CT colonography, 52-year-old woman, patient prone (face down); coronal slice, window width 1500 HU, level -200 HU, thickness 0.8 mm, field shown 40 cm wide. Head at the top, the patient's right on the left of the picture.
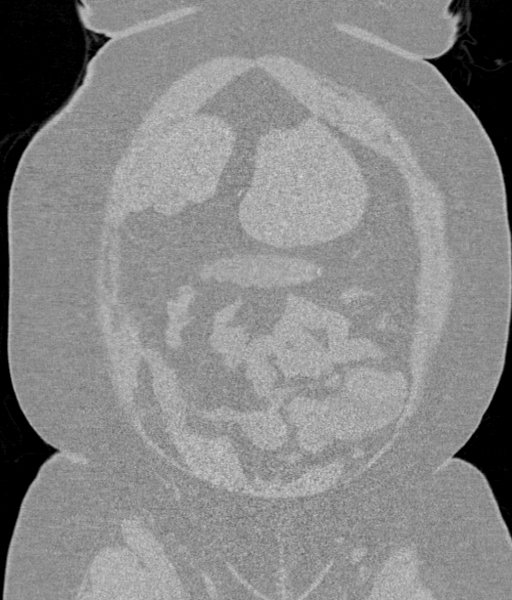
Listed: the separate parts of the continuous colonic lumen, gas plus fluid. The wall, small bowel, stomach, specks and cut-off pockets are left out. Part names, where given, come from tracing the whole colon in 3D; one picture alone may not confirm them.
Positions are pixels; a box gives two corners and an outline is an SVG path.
3 separate pieces of colon lumen.
1. Cecum, on the patient's right: x1=122 y1=325 x2=138 y2=343; 0.5 cm wide; fluid-filled, almost no gas, not tagged, about 80 HU.
2. Transverse colon, near the midline: outline M227 253H251L254 256L259 253H266L269 256H296L298 259L287 257L274 261L270 260L262 267L260 264L251 261L246 265L240 261L238 256L235 255L231 258L227 266L226 276L229 280L216 279L215 277H203L206 274L202 273L203 271L201 268L213 265L216 260L224 259V256Z; 1.2 cm wide; filled with fluid, not tagged, about 20 HU.
3. Transverse colon, near the midline: outline M310 268L318 269L319 271L311 272L309 275L314 277L306 282H301L299 284H291L287 286H263L259 284L250 285L255 284L258 280L261 282L263 281L265 279V274H269L271 270L273 273L277 275L287 274L293 280L295 278L296 280L298 278L299 280L310 270Z; 1.1 cm wide; filled with fluid, not tagged, about 50 HU.